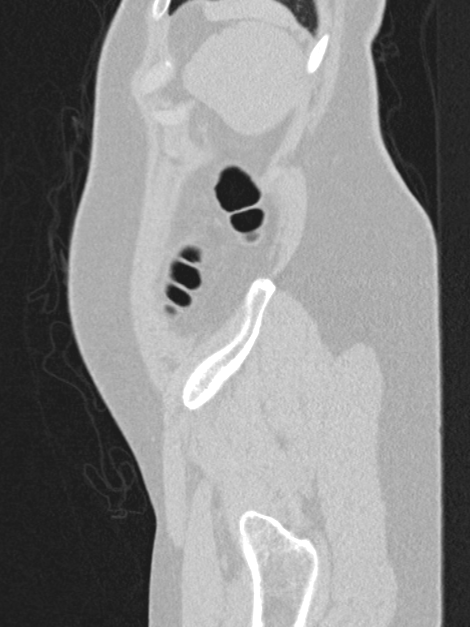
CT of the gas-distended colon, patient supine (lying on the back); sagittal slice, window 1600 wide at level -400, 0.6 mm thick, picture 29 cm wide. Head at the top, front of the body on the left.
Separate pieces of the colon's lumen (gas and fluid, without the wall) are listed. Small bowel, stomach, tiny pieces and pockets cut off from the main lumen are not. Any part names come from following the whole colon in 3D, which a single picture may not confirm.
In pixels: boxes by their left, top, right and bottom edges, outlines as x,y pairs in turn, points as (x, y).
The plane lies 12 cm left of the midline. 5 separate pieces of colon lumen.
Colon at (l=168, t=287, r=189, b=305): 0.8 cm wide, no fluid. Colon at (l=173, t=262, r=199, b=288): 1.1 cm wide, no fluid. Colon at (l=182, t=250, r=197, b=261): 0.6 cm wide, no fluid. Colon at (l=216, t=168, r=258, b=210): 2.2 cm wide, gas only. Colon at (l=231, t=209, r=262, b=231): 1.2 cm wide, gas only.